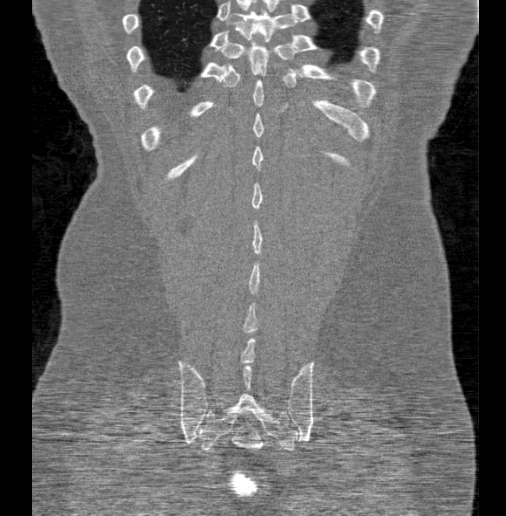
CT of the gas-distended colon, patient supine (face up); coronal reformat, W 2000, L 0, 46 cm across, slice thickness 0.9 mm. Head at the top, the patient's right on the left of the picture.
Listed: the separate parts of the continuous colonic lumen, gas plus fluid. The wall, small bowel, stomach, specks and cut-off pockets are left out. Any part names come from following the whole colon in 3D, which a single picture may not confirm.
Boxes give (left top right bottom), outlines (x y x y ...) and points (x y), in pixels.
Colon lumen: one piece.
1. Rectum, near the midline: (229 471 258 496); 1.8 cm wide; filled with fluid, tagged bright, near 1170 HU.